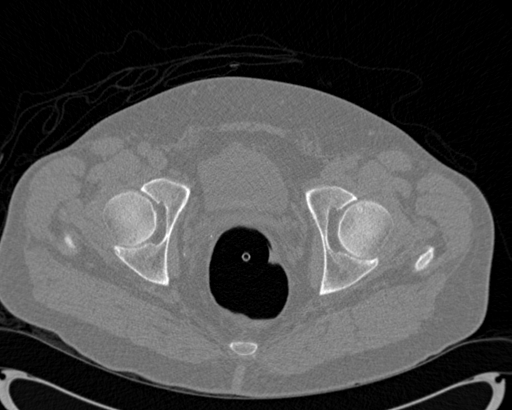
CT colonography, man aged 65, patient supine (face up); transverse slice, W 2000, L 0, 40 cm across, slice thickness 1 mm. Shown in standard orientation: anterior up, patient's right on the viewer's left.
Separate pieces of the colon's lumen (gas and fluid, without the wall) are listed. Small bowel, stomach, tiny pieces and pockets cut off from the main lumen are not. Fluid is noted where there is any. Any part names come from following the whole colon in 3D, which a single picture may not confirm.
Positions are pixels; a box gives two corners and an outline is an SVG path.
Height: about 14 cm below the top of the iliac crests. One piece of colon lumen.
1. Rectum, near the midline: x1=210 y1=228 x2=287 y2=327; 4.9 cm wide; a little fluid, untagged (40 HU), up to 8 mm deep, fluid at x1=256 y1=318 x2=270 y2=327.